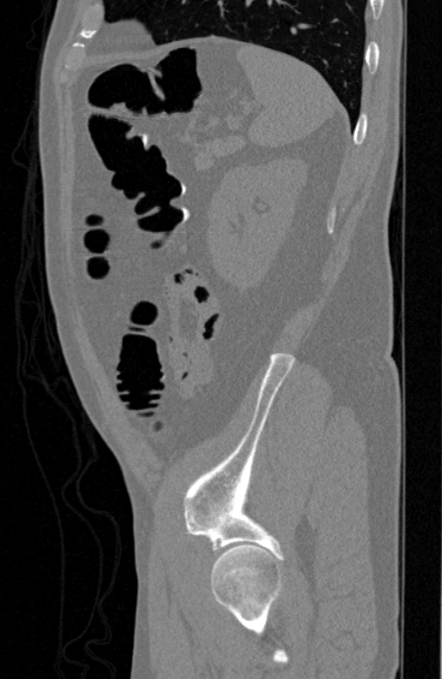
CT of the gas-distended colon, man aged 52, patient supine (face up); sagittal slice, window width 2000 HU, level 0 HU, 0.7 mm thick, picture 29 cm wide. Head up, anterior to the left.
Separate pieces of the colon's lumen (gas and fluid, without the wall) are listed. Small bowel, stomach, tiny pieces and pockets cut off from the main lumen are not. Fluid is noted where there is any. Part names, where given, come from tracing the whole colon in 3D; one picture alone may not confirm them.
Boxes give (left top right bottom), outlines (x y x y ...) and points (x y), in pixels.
The plane lies 9 cm left of the midline. The open lumen of the colon shows in 6 places.
1. Transverse colon: (85 230 108 253); 1.4 cm wide.
2. Transverse colon: (88 257 108 278); 1.3 cm wide.
3. Splenic flexure: outline (179 48 193 50 200 84 189 110 149 113 145 105 135 111 126 106 125 101 113 102 108 107 90 101 89 91 96 79 120 65 134 66 146 73 152 92 164 101 166 96 155 78 163 76 158 65 172 50); 2.4 cm wide.
4. Descending colon near the splenic flexure: outline (92 115 122 121 129 126 124 133 126 139 139 137 144 150 152 145 159 150 166 173 180 187 179 194 169 199 169 206 177 210 184 208 185 220 178 221 171 230 152 231 140 226 139 220 158 213 161 207 155 205 137 213 136 206 146 193 142 190 128 197 123 189 113 185 116 172 107 167 91 136); 2.8 cm wide; under 5% fluid, tagged bright, near 770 HU, up to 5 mm deep, fluid at (181 208 187 221).
5. Descending colon near the sigmoid colon: (117 334 163 409); 2.6 cm wide.
6. Descending colon: (131 302 156 323); 1.4 cm wide.